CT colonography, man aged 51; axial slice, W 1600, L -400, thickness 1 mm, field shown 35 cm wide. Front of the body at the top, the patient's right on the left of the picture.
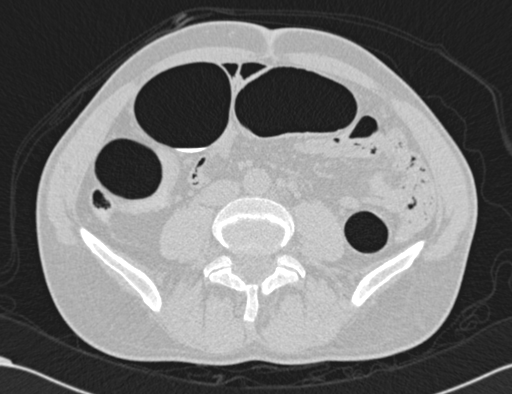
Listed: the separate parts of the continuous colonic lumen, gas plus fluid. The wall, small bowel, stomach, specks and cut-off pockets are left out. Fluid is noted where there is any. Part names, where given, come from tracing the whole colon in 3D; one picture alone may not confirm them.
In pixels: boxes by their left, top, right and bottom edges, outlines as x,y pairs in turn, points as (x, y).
The fluid lies against the posterior wall of the bowel, so the patient is supine.
Height: about 1 cm below the top of the iliac crests. The open lumen of the colon shows in 4 places.
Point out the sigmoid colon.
On the patient's left, (l=235, t=67, r=356, b=154), 4.6 cm wide, about 10% fluid, untagged (40 HU), up to 16 mm deep, fluid at (l=286, t=131, r=329, b=154).
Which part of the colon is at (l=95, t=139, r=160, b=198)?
Cecum, 3.7 cm wide.
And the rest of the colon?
Ascending colon, on the patient's right, (l=135, t=63, r=230, b=147), 5.6 cm wide, gas, with bright residue at its wall.
Junction of the sigmoid and descending colon, on the patient's left, (l=345, t=212, r=387, b=252), 2.6 cm wide.